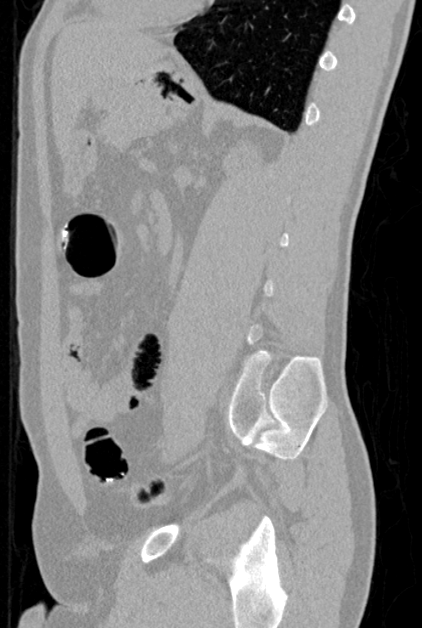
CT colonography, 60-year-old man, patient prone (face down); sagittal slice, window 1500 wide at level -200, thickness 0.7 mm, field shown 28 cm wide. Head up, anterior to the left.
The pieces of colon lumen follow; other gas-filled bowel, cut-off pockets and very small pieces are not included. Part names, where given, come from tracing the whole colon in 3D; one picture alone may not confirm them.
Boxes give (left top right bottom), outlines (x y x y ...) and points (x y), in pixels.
The plane lies 4 cm left of the midline. Colon lumen: 3 pieces.
1. Transverse colon: (61 215 114 276); 3.1 cm wide; fluid fills about 5%, tagged bright, near 200 HU, up to 7 mm deep, fluid at (61 226 70 249).
2. Sigmoid colon: (85 429 107 440); 0.6 cm wide; no fluid.
3. Sigmoid colon: (86 439 127 480); 2.1 cm wide; gas-filled, no fluid.